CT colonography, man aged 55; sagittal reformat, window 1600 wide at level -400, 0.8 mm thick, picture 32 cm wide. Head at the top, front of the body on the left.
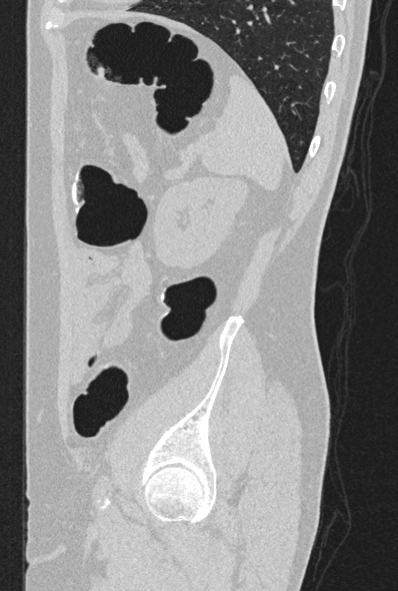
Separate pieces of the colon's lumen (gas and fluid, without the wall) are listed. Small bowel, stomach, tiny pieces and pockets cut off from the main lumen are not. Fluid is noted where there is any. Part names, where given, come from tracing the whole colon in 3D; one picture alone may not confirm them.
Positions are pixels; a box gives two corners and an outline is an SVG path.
Patient prone: fluid settles along the front wall.
The plane lies 9 cm left of the midline. The open lumen of the colon shows in 4 places.
Transverse colon at x1=71 y1=166 x2=146 y2=246: 4.9 cm wide, about 10% fluid, about 180 HU, up to 10 mm deep, fluid at x1=72 y1=173 x2=84 y2=210. Sigmoid colon at outline M111 367L125 373L126 400L118 412L107 419L95 434L83 435L75 427V401L81 394L86 395L89 392L87 389L91 382L102 371Z: 3.0 cm wide. Descending colon running into the left colic (splenic) flexure at outline M143 22L166 29L169 43L175 35L190 40L197 50L191 60L206 62L212 73L209 94L200 109L185 116L186 125L175 132L167 131L157 122L159 104L155 91L167 86L158 85L156 75L150 84L141 76L137 83H121L120 75L114 77L117 81L102 75L97 69L103 65L100 62L94 71L89 63L94 58L93 66L97 60L91 52L88 59V50L95 46L93 40L98 31L121 23L134 33L135 27Z: 3.8 cm wide, a trace of fluid. Descending colon near the sigmoid colon at x1=162 y1=278 x2=215 y2=339: 3.0 cm wide.